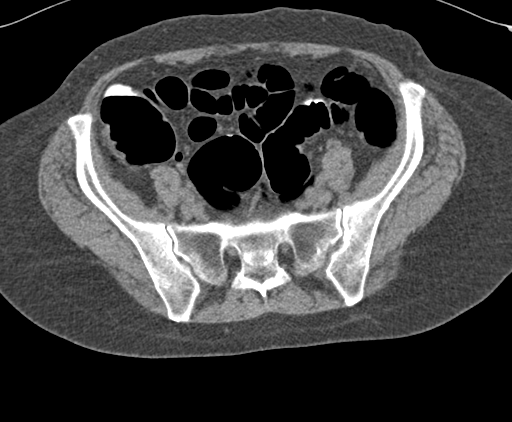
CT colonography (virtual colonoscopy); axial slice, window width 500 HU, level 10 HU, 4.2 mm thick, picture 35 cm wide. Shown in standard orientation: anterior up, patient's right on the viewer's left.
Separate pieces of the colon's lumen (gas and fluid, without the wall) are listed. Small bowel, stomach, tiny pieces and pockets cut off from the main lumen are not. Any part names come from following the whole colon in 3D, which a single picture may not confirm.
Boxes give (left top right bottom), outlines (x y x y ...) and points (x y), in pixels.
The fluid lies against the front wall of the bowel, so the patient is prone (lying on the front).
Level: about 4 cm below the top of the iliac crests. The open lumen of the colon shows in 4 places.
1. Cecum, on the patient's right: (102 86 173 162); 3.2 cm wide; about 10% fluid, tagged (320 HU), up to 9 mm deep, fluid at (105 86 137 98).
2. Sigmoid colon near the rectum, near the midline: (189 137 260 204); 3.2 cm wide; filled with gas.
3. Sigmoid colon, near the midline: outline (312 103 315 107 318 103 323 104 328 126 319 122 317 130 308 135 302 134 300 141 292 143 297 154 305 158 308 173 297 191 287 195 275 190 271 184 263 144 286 124 296 109 312 107); 2.5 cm wide; filled with gas.
4. Junction of the sigmoid and descending colon, on the patient's left: (357 91 394 144); 2.4 cm wide; no fluid.